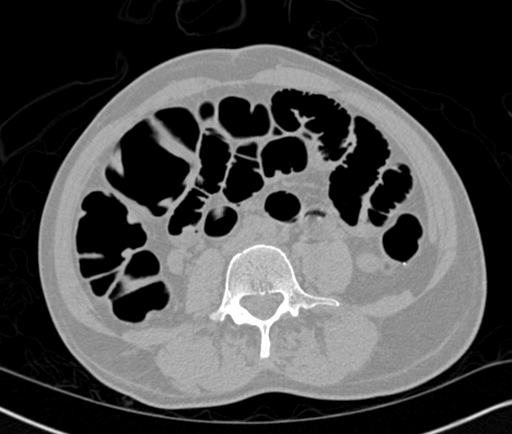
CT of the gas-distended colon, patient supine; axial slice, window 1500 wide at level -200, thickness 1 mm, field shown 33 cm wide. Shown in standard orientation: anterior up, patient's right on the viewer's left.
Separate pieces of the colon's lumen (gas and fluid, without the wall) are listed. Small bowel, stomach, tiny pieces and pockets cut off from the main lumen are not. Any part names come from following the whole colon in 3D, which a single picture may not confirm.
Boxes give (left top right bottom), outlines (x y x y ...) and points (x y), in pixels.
The slice lies about 2 cm above the top of the iliac crests. Colon lumen: 9 pieces.
1. Loop of colon, on the patient's right: outline (93 192 113 196 122 204 126 209 126 222 139 224 145 240 140 246 124 248 120 252 123 259 113 268 85 277 81 272 80 260 104 257 100 252 79 252 77 249 79 222 87 214 82 203); 3.0 cm wide; filled with gas.
2. Loop of colon, on the patient's right: (91 273 114 295); 0.9 cm wide; gas-filled, no fluid.
3. Loop of colon, on the patient's right: outline (142 121 147 123 152 131 150 135 160 147 188 164 188 172 181 182 182 191 174 199 168 196 156 203 166 209 160 215 155 215 146 205 114 187 106 175 108 168 124 176 120 141); 3.4 cm wide; no fluid.
4. Loop of colon, on the patient's right: outline (158 282 163 284 164 292 167 294 166 303 161 308 148 310 143 318 137 321 122 319 114 312 114 300); 1.8 cm wide; no fluid.
5. Loop of colon, on the patient's right: (125 251 158 277); 1.6 cm wide; gas only.
6. Loop of colon, on the patient's right: outline (172 108 185 109 197 124 198 136 194 145 194 150 186 145 180 137 175 135 164 122 156 116 158 111); 1.6 cm wide; filled with gas.
7. Loop of colon, on the patient's right: (200 103 212 118); 0.8 cm wide; no fluid.
8. Loop of colon, near the midline: (219 97 268 136); 2.0 cm wide; gas-filled, no fluid.
9. Loop of colon, on the patient's left: (383 214 421 260); 2.1 cm wide; filled with gas.
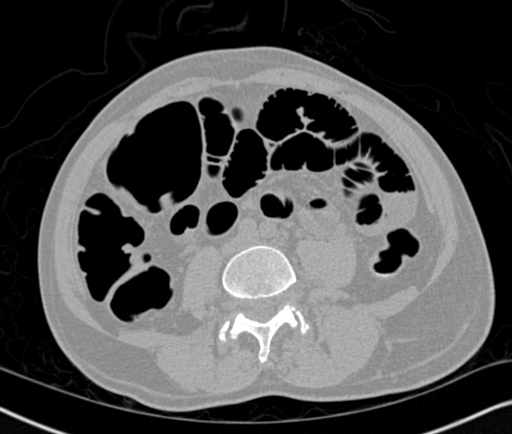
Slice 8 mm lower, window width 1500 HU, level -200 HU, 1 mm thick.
The open lumen of the colon shows in 4 places.
1. Loop of colon, on the patient's right: outline (96 194 110 199 122 217 132 218 143 231 143 238 137 245 126 242 120 247 124 254 129 254 129 266 110 285 101 300 92 296 86 279 88 274 81 268 78 257 79 252 86 251 79 242 81 213 101 214 99 209 86 204); 2.7 cm wide; filled with gas.
2. Loop of colon, on the patient's right: (107 102 201 211); 4.7 cm wide; filled with gas.
3. Loop of colon, on the patient's right: outline (151 267 167 274 168 288 171 291 169 298 161 307 150 307 133 313 129 320 121 319 111 307 116 291 120 286); 2.3 cm wide; gas-filled, no fluid.
4. Loop of colon, on the patient's left: outline (400 229 407 231 415 239 418 245 417 250 412 255 404 252 402 253 400 255 400 263 394 270 386 272 377 271 374 266 382 260 380 253 386 251 391 246 388 240 388 235); 1.4 cm wide; gas only.
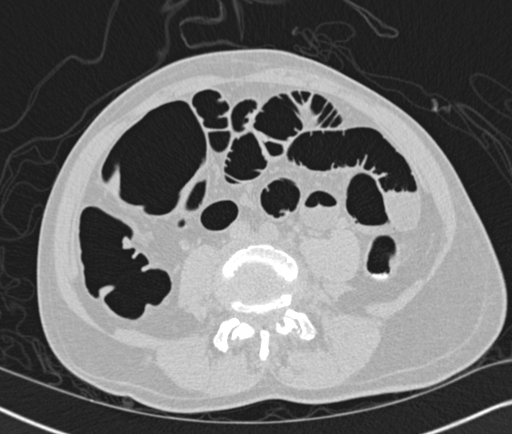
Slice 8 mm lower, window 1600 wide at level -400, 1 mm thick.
4 separate pieces of colon lumen.
1. Loop of colon, on the patient's right: outline (88 207 97 208 130 229 130 237 124 235 121 239 121 248 133 249 132 259 139 254 144 256 147 263 140 267 141 272 160 270 169 279 169 290 161 300 156 304 146 302 135 318 118 314 105 301 115 288 113 284 101 286 97 296 87 287 80 223); 2.8 cm wide; no fluid.
2. Loop of colon, on the patient's right: outline (176 101 186 103 195 117 203 133 205 153 178 191 174 206 165 213 149 213 143 204 121 197 118 163 106 180 102 170 111 150 129 129 150 111); 5.0 cm wide; no fluid.
3. Loop of colon, on the patient's right: (187 182 204 208); 0.8 cm wide; gas-filled, no fluid.
4. Loop of colon, on the patient's left: (368 236 394 272); 1.2 cm wide; no fluid.